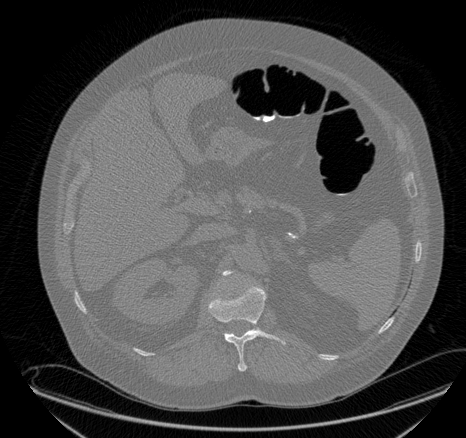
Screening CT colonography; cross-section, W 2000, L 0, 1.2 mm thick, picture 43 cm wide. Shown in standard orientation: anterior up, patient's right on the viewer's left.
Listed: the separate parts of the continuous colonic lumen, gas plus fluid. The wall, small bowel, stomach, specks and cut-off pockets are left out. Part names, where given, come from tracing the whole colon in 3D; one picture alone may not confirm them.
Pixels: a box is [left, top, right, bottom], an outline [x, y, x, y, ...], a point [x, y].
The fluid lies against the back wall of the bowel, so the patient is supine (face up).
Height: about 11 cm above the iliac crests. The open lumen of the colon shows in 3 places.
Transverse colon, on the patient's left, at [233, 65, 324, 121]: 3.3 cm wide, about 5% fluid, contrast-tagged, about 750 HU, fluid at [253, 112, 284, 121]. Left colic (splenic) flexure, on the patient's left, at [317, 109, 374, 192]: 4.0 cm wide, gas only. Transverse colon near the left colic (splenic) flexure, on the patient's left, at outline [331, 92, 336, 92, 344, 100, 346, 100, 347, 104, 324, 111]: 1.2 cm wide, filled with gas.
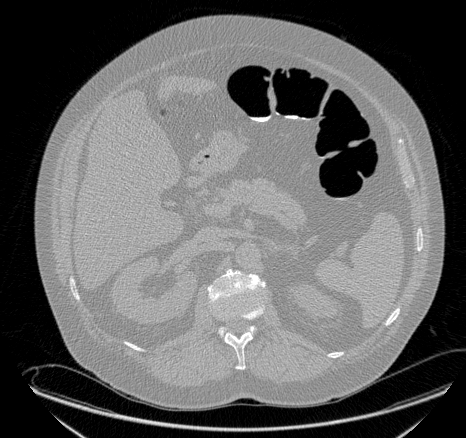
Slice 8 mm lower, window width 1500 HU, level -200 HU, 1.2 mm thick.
3 separate pieces of colon lumen.
Transverse colon, near the midline, at [228, 66, 269, 121]: 3.3 cm wide, about 5% fluid, tagged bright, near 1160 HU, up to 6 mm deep, fluid at [251, 115, 269, 121]. Transverse colon, on the patient's left, at [273, 68, 327, 119]: 3.9 cm wide, gas-filled, no fluid. Left colic (splenic) flexure running into the transverse colon, on the patient's left, at [316, 90, 376, 196]: 3.4 cm wide, gas-filled, no fluid.
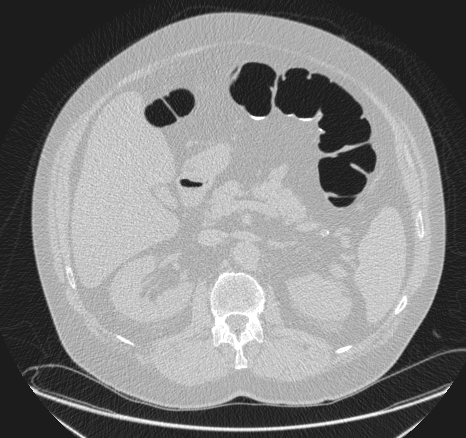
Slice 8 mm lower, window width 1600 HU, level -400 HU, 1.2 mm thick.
5 separate pieces of colon lumen.
Transverse colon, on the patient's right, at outline [159, 99, 162, 101, 175, 118, 173, 122, 161, 126, 155, 125, 150, 122, 147, 119, 145, 113, 147, 107, 152, 105, 153, 102]: 2.0 cm wide, gas-filled, no fluid. Transverse colon, on the patient's right, at [165, 90, 193, 115]: 2.0 cm wide, gas only. Transverse colon, near the midline, at [230, 63, 275, 119]: 3.2 cm wide, no fluid. Left colic (splenic) flexure running into the transverse colon, on the patient's left, at outline [295, 68, 306, 70, 308, 80, 312, 74, 324, 76, 329, 83, 345, 91, 361, 108, 359, 118, 364, 118, 369, 125, 368, 138, 346, 143, 333, 151, 322, 150, 320, 136, 326, 131, 319, 126, 324, 115, 321, 108, 310, 120, 303, 121, 294, 112, 283, 112, 275, 102, 279, 78, 284, 81, 286, 73]: 3.4 cm wide, under 5% fluid, contrast-tagged, about 520 HU, up to 5 mm deep, fluid at [300, 117, 311, 121]. Descending colon running into the left colic (splenic) flexure, on the patient's left, at outline [366, 144, 374, 152, 373, 169, 367, 171, 358, 164, 350, 162, 351, 168, 364, 175, 365, 183, 360, 191, 349, 196, 354, 198, 349, 204, 335, 205, 329, 199, 330, 197, 349, 196, 324, 190, 320, 182, 318, 166, 320, 160, 328, 157, 335, 158, 339, 153]: 3.1 cm wide, no fluid.